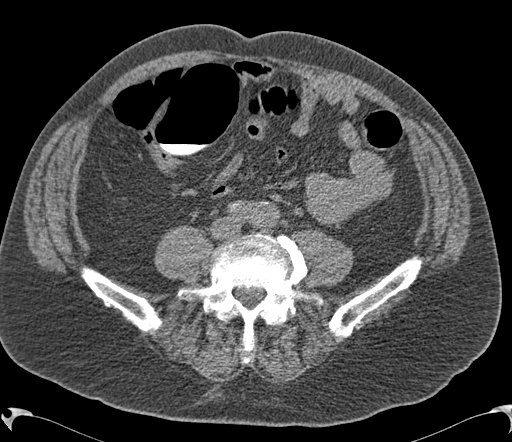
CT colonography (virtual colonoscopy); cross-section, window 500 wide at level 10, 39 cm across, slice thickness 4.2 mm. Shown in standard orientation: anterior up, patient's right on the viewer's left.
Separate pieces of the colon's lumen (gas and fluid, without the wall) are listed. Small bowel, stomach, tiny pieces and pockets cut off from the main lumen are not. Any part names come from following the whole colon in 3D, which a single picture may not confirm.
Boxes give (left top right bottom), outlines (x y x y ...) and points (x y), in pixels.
The fluid lies against the back wall of the bowel, so the patient is supine (face up).
Level: about 1 cm below the iliac crests. Colon lumen: 4 pieces.
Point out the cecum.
Cecum near the ascending colon, on the patient's right, outline (177 70 179 71 178 76 170 90 143 125 137 126 125 122 117 115 114 105 120 94 147 82 154 89 159 77), 2.8 cm wide, no fluid; on the patient's right, (157 65 237 152), 4.7 cm wide, fluid fills about 5%, tagged bright, near 690 HU, up to 8 mm deep, fluid at (160 142 206 152).
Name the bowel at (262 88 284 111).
Sigmoid colon, 1.2 cm wide, gas-filled, no fluid.
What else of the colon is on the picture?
Junction of the sigmoid and descending colon, on the patient's left, (368 112 400 146), 2.2 cm wide, filled with gas.